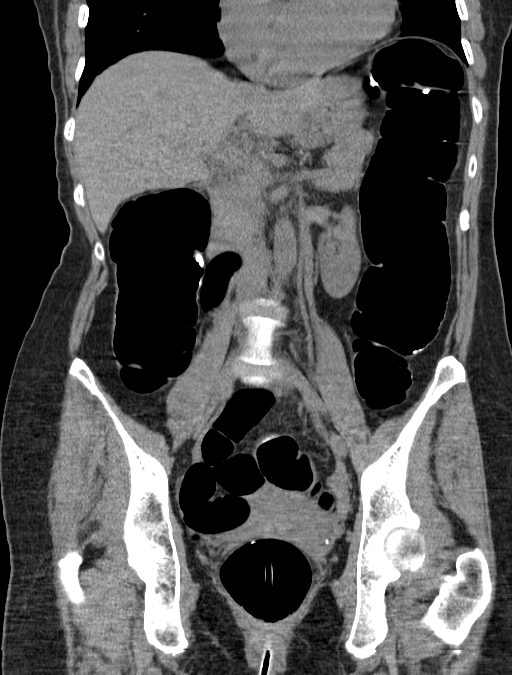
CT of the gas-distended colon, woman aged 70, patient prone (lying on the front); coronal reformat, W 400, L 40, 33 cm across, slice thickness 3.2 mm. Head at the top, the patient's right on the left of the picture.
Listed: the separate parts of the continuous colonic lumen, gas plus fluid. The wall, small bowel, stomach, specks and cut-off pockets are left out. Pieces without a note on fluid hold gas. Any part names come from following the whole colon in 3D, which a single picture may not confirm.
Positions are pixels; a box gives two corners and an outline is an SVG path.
6 separate pieces of colon lumen.
1. Loop of colon, on the patient's right: x1=111 y1=189 x2=209 y2=391; 4.8 cm wide; gas, with bright residue at its wall.
2. Rectum, near the midline: x1=221 y1=540 x2=310 y2=619 (less an island that is not lumen, at outline M267 546H269L272 550V558L275 569L274 589L272 597L270 599L266 597L262 578L264 559L263 554L264 549Z); 2.6 cm wide.
3. Loop of colon, near the midline: x1=258 y1=438 x2=311 y2=487; 2.1 cm wide.
4. Loop of colon, on the patient's left: x1=354 y1=90 x2=457 y2=351; 5.1 cm wide; gas, with bright residue at its wall.
5. Loop of colon, on the patient's left: x1=356 y1=349 x2=410 y2=406; 2.6 cm wide.
6. Loop of colon, on the patient's left: x1=373 y1=41 x2=461 y2=86; 2.4 cm wide.